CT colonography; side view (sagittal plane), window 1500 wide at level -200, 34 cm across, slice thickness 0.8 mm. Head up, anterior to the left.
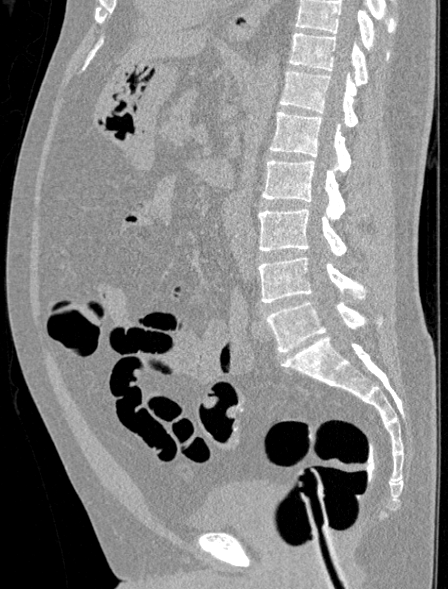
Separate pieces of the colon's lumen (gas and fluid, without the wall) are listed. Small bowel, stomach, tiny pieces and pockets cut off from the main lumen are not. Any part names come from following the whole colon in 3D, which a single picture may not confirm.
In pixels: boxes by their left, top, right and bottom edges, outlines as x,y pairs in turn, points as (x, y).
Position: supine (face up), as the fluid layers on the posterior side.
The plane lies in the midline. 6 separate pieces of colon lumen.
1. Transverse colon: outline (72,310,76,310,91,324,98,327,96,347,89,354,82,355,77,348,65,346,48,332,47,325,52,316,70,313); 2.5 cm wide; gas only.
2. Transverse colon: (l=90, t=304, r=102, b=316); 0.5 cm wide; gas only.
3. Sigmoid colon: outline (218,383,229,384,234,390,237,401,225,409,224,415,228,419,233,420,230,426,231,432,224,441,216,439,206,429,200,416,201,405,205,409,210,409,220,400,216,395,209,395,215,393,212,388); 1.7 cm wide; no fluid.
4. Sigmoid colon: (l=265, t=421, r=308, b=466); 3.1 cm wide; no fluid.
5. Rectum: (l=276, t=487, r=310, b=544); 2.3 cm wide; gas-filled; some tagged residue lies along the wall.
6. Rectum near the sigmoid colon: outline (330,421,353,425,373,447,370,481,365,483,363,492,353,494,357,504,356,516,352,523,340,530,329,524,324,484,314,467,352,473,366,471,368,465,366,461,346,463,338,457,322,458,318,455,315,450,317,432,322,424); 2.7 cm wide; about 5% fluid, tagged (630 HU), up to 7 mm deep, fluid at (l=365, t=442, r=373, b=482).